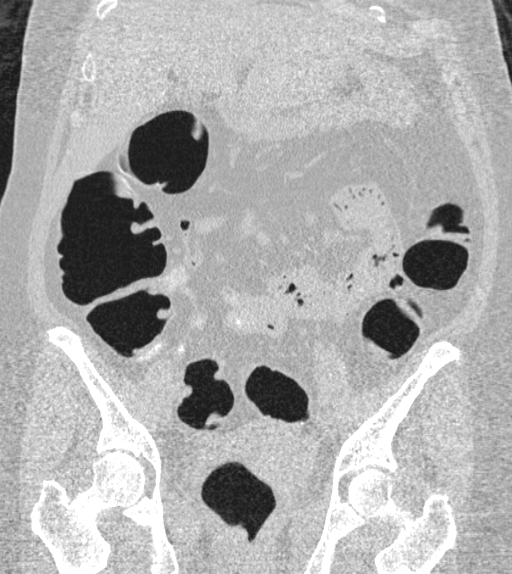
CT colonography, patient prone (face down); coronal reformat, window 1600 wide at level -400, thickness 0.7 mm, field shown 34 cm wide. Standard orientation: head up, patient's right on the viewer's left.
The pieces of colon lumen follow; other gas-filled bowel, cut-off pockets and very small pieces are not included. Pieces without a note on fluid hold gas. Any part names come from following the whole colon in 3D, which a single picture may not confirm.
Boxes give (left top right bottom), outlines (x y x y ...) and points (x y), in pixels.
The open lumen of the colon shows in 9 places.
1. Upper cecum or lowest ascending colon, on the patient's right: (58 172 165 304); 4.8 cm wide.
2. Cecum, on the patient's right: outline (138 291 151 296 164 296 169 305 159 307 155 312 155 316 164 321 159 332 147 343 138 348 135 346 131 355 123 355 96 332 87 317 97 306 123 299); 3.3 cm wide.
3. Right colic (hepatic) flexure, on the patient's right: (129 111 207 193); 4.1 cm wide.
4. Sigmoid colon, on the patient's right: outline (205 360 216 364 217 368 212 377 215 381 224 381 227 384 232 395 232 404 225 415 216 410 210 412 203 426 196 428 183 421 178 409 184 399 188 399 193 393 192 385 185 382 187 367 189 364); 2.1 cm wide.
5. Rectum, near the midline: outline (230 463 246 469 269 487 273 496 271 511 249 539 244 522 228 523 203 499 206 480 215 470 226 464 229 467); 3.3 cm wide.
6. Sigmoid colon, near the midline: (246 367 307 421); 2.7 cm wide.
7. Descending colon, on the patient's left: outline (383 300 391 300 418 329 418 334 409 348 396 357 392 356 391 351 366 337 363 332 366 314 376 303); 2.6 cm wide.
8. Transverse colon, on the patient's left: (403 240 467 289); 3.1 cm wide.
9. Transverse colon, on the patient's left: outline (445 205 453 205 459 208 461 212 459 222 457 224 459 227 466 228 467 232 445 231 443 225 440 222 429 224 436 208); 1.4 cm wide.